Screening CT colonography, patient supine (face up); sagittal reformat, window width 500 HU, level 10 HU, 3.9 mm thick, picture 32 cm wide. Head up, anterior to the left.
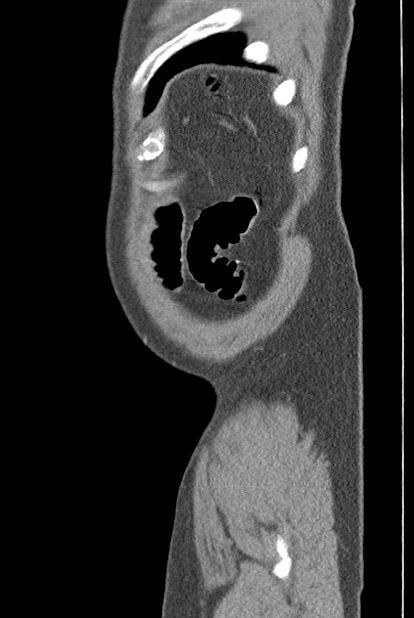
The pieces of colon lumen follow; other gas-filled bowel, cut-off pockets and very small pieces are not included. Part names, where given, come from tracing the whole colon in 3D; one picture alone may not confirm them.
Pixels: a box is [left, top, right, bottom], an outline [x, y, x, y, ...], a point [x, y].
The plane lies 15 cm left of the midline. One piece of colon lumen.
1. Descending colon: outline [238, 198, 247, 198, 254, 207, 254, 213, 249, 216, 245, 228, 237, 233, 236, 240, 228, 240, 224, 247, 215, 242, 211, 250, 214, 254, 208, 260, 215, 264, 225, 259, 225, 268, 234, 263, 230, 276, 239, 284, 232, 296, 225, 298, 219, 294, 227, 287, 226, 284, 209, 290, 208, 281, 199, 280, 194, 275, 188, 249, 194, 226, 204, 212, 223, 203, 232, 204]; 2.8 cm wide; gas-filled, no fluid.